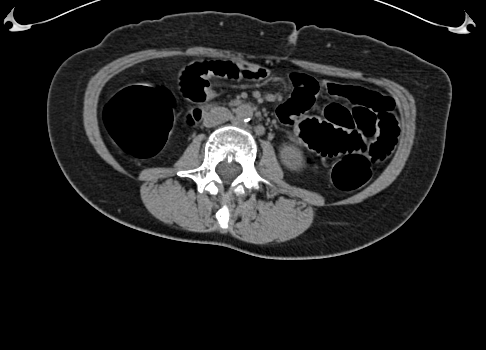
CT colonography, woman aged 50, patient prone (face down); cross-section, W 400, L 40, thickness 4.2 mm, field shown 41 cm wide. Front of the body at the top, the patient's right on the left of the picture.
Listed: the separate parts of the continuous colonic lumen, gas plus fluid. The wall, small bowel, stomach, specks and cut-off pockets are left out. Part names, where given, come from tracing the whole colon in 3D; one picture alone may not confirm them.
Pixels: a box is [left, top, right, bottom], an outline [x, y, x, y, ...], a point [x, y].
Height: about 4 cm above the iliac crests. The open lumen of the colon shows in 2 places.
Colonic loop, on the patient's right, at [105, 86, 172, 156]: 4.8 cm wide, no fluid. Colonic loop, on the patient's left, at [333, 156, 370, 188]: 2.3 cm wide, filled with gas.